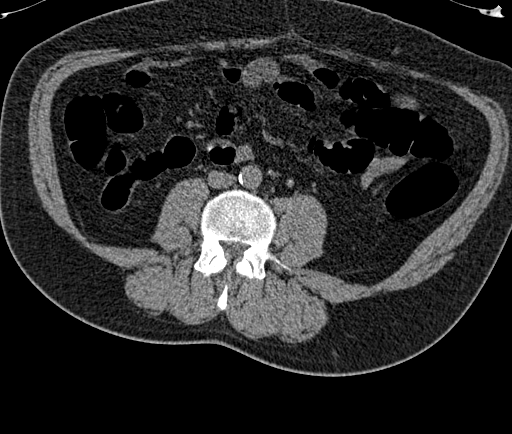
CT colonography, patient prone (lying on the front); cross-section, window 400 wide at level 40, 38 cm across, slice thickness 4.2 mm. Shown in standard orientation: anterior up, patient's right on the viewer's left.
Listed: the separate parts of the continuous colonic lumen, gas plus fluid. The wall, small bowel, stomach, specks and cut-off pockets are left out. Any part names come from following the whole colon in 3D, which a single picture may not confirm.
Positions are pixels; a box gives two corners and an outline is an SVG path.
The slice lies about 3 cm above the top of the iliac crests. Colon lumen: 4 pieces.
Cecum, on the patient's right, at x1=66 y1=98 x2=103 y2=162: 2.7 cm wide, gas-filled, no fluid. Cecum, on the patient's right, at x1=107 y1=153 x2=123 y2=172: 1.1 cm wide, filled with gas. Sigmoid colon, on the patient's left, at x1=357 y1=110 x2=450 y2=155: 2.4 cm wide, filled with gas. Descending colon, on the patient's left, at x1=389 y1=166 x2=456 y2=215: 2.8 cm wide, no fluid.
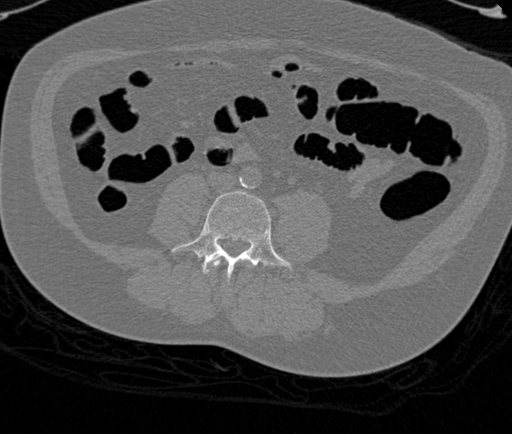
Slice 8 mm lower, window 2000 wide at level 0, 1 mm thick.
The open lumen of the colon shows in 3 places.
Cecum, on the patient's right, at x1=71 y1=108 x2=93 y2=135: 1.3 cm wide, filled with gas. Sigmoid colon, on the patient's left, at outline M382 102L416 110L415 125L427 114L445 122L451 130V138L460 148L459 154L454 159L450 154L445 155L441 164L426 163L410 151V140L403 151L397 152L390 142L385 146L364 143L357 139L355 131L348 134L337 128L336 112L342 105Z: 3.1 cm wide, gas-filled, no fluid. Descending colon, on the patient's left, at x1=380 y1=171 x2=449 y2=219: 2.7 cm wide, gas only.
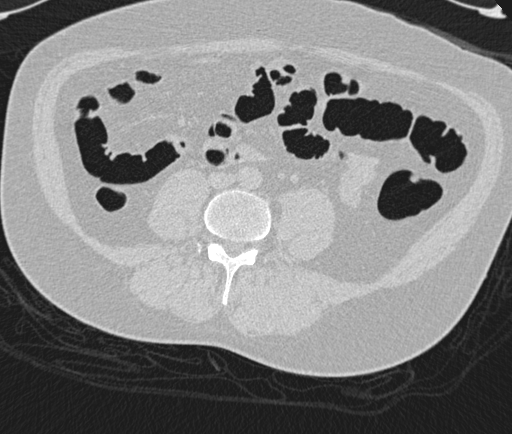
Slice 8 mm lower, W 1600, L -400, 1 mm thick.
Colon lumen: 3 pieces.
Sigmoid colon, on the patient's left, at x1=323 y1=98 x2=411 y2=140: 2.7 cm wide, no fluid. Descending colon, on the patient's left, at x1=378 y1=171 x2=441 y2=218: 2.8 cm wide, gas only. Sigmoid colon, on the patient's left, at outline M419 117L428 118L432 122H442L445 127L440 134L441 137H444L450 129L460 137L465 155L461 163L454 169L447 171L438 169L435 155L429 154L428 162L414 146L410 136Z: 2.2 cm wide, gas only.